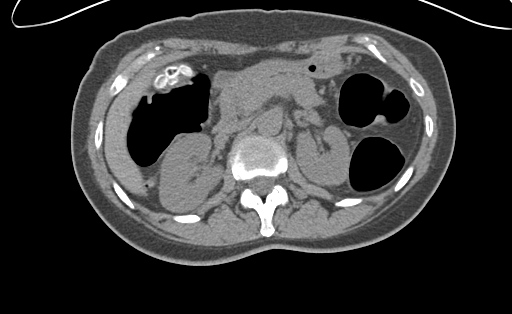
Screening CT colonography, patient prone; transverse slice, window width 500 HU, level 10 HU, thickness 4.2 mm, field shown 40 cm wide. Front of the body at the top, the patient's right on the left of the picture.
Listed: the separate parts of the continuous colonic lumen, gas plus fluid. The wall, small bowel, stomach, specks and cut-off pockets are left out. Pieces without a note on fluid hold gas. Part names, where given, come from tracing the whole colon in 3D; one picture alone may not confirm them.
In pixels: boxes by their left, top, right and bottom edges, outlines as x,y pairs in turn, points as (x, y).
Height: about 11 cm above the top of the iliac crests. 4 separate pieces of colon lumen.
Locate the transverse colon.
On the patient's left, (l=340, t=75, r=381, b=125), 3.0 cm wide; left colic (splenic) flexure running into the transverse colon, on the patient's left, (l=382, t=91, r=407, b=119), 1.6 cm wide.
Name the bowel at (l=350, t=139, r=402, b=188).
Descending colon near the left colic (splenic) flexure, 3.5 cm wide.
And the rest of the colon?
Hepatic flexure, on the patient's right, outline (192,86,207,100,206,114,198,123,199,128,176,132,153,161,139,164,131,154,128,136,142,101,149,106,154,97), 3.3 cm wide.